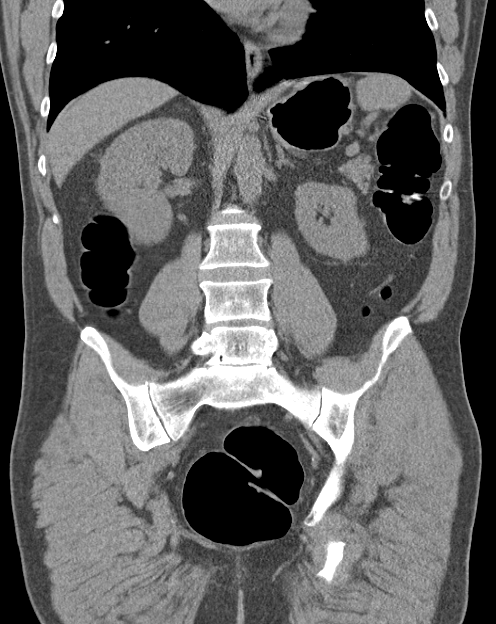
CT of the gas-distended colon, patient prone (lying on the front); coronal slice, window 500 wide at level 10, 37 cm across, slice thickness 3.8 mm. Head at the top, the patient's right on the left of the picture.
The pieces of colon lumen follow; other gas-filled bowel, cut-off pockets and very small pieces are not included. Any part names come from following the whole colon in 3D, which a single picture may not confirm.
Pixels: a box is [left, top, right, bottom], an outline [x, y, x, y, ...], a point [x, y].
6 separate pieces of colon lumen.
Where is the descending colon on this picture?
On the patient's left, outline [378, 191, 395, 195, 401, 204, 408, 207, 419, 204, 425, 199, 429, 203, 431, 209, 428, 217, 429, 224, 418, 240, 406, 242, 393, 233, 388, 223, 388, 213, 380, 205, 374, 203, 374, 195], 2.6 cm wide, gas-filled, no fluid; descending colon running into the splenic flexure, on the patient's left, [378, 106, 440, 193], 3.8 cm wide, no fluid.
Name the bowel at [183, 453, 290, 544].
Rectum, 5.0 cm wide, gas-filled, no fluid.
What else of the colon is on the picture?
Ascending colon near the hepatic flexure, on the patient's right, [82, 219, 130, 287], 2.8 cm wide, no fluid.
Ascending colon, on the patient's right, [92, 290, 123, 305], 1.2 cm wide, no fluid.
Rectum near the sigmoid colon, near the midline, outline [240, 428, 265, 430, 290, 446, 302, 473, 295, 500, 284, 500, 265, 483, 261, 467, 247, 464, 225, 447, 226, 438], 2.8 cm wide, filled with gas.